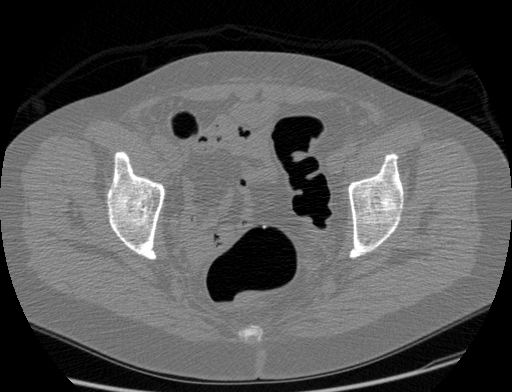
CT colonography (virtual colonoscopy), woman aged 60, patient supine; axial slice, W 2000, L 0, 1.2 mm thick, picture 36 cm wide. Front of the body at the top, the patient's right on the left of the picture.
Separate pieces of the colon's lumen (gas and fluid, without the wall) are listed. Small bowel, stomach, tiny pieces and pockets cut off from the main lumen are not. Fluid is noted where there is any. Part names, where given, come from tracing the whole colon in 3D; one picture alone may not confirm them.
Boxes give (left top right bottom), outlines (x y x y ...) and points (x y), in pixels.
Height: about 12 cm below the top of the iliac crests. Colon lumen: 3 pieces.
| Part | Side | Place | Width | Content |
| --- | --- | --- | --- | --- |
| cecum | on the patient's right | (173 113 196 137) | 1.4 cm | gas |
| rectum | near the midline | (207 228 295 303) | 4.2 cm | under 5% fluid, not tagged, about 20 HU, up to 11 mm deep, fluid at (253 289 268 303) |
| sigmoid colon | on the patient's left | outline (291 117 310 117 321 125 318 134 310 136 305 151 298 149 289 155 295 163 309 157 316 160 317 168 305 174 305 179 312 180 320 174 324 176 326 184 323 185 329 193 326 205 330 212 323 220 324 227 314 224 309 214 300 215 293 209 294 196 304 192 301 188 293 188 272 138 277 123) | 2.4 cm | gas |